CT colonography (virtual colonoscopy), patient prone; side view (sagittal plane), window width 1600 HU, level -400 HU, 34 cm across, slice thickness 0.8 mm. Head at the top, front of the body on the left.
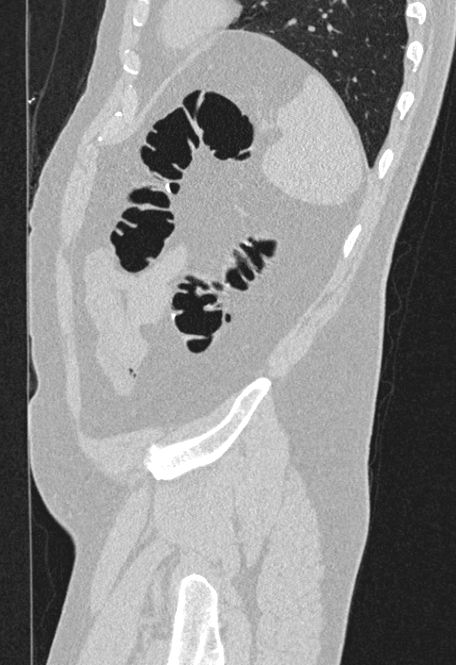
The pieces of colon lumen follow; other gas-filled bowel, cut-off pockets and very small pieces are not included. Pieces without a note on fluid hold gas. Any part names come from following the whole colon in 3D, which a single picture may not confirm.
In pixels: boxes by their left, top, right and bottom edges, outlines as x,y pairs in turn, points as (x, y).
The plane lies 10 cm left of the midline. The open lumen of the colon shows in 7 places.
Transverse colon at outline (132,207,136,207,140,212,169,212,172,218,165,219,173,225,171,232,163,238,159,252,155,256,146,256,144,260,147,264,136,271,128,270,121,264,111,239,113,231,120,236,124,234,117,227,120,221,133,229,138,226,136,222,122,216): 2.4 cm wide. Transverse colon at (l=130, t=188, r=168, b=206): 1.1 cm wide. Transverse colon near the splenic flexure at outline (180,107,198,138,198,145,196,147,192,140,186,137,191,159,184,168,175,162,171,163,181,172,180,178,172,179,150,169,142,158,141,150,145,146,152,151,156,150,147,142,148,134,150,132,155,134,158,131,153,126,156,122): 2.4 cm wide. Descending colon at outline (188,277,207,286,206,288,198,284,194,286,193,293,197,297,212,295,216,299,212,303,204,304,202,310,205,313,221,311,220,325,210,333,209,343,200,351,192,351,188,342,209,337,181,331,175,319,184,310,176,309,173,299,177,293,187,294,189,292,179,286,180,284,190,284,191,281,187,279): 2.0 cm wide. Splenic flexure at outline (196,90,199,93,195,101,195,113,204,101,205,94,214,93,229,100,242,117,247,117,252,129,251,142,249,146,240,148,236,155,247,152,249,155,243,159,236,159,234,156,220,159,215,155,217,150,211,149,204,142,204,130,199,126,197,115,192,117,183,102): 3.3 cm wide. Descending colon at outline (239,261,243,262,252,272,253,275,252,279,248,279,239,267,237,269,240,278,246,285,246,288,243,289,233,286,227,280,227,273,232,269,236,269,238,267): 0.9 cm wide. Descending colon at outline (253,242,274,243,271,252,272,253,270,255,267,255,262,252,259,253,260,259,262,261,262,265,259,269,251,260,251,257,241,246,242,244,246,247,252,248,254,246): 0.9 cm wide.